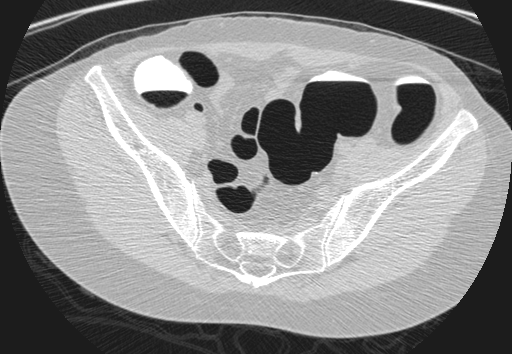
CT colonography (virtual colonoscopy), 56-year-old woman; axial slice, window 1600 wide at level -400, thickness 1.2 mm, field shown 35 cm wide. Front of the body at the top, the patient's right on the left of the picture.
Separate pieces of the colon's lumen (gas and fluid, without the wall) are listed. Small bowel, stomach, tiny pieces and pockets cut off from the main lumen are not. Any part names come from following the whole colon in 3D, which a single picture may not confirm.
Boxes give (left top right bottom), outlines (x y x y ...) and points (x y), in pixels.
Patient prone: fluid settles along the anterior wall.
Level: about 7 cm below the iliac crests. Colon lumen: 3 pieces.
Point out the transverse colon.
On the patient's left, outline (329 71 366 80 375 101 371 125 357 136 337 132 330 159 320 170 312 170 302 182 284 183 271 172 269 156 258 139 262 113 273 101 288 101 294 108 293 125 299 134 305 88 312 78), 4.1 cm wide, fluid fills about 5%, contrast-tagged, about 890 HU, up to 9 mm deep, fluid at (310 71 366 83).
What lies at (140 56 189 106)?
Cecum, 3.0 cm wide, 75% of it is fluid, tagged bright, near 980 HU, up to 26 mm deep, fluid at (140 56 189 93).
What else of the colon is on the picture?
Sigmoid colon near the descending colon, on the patient's left, (392 77 434 143), 2.4 cm wide, 10% of it is fluid, tagged (820 HU), up to 7 mm deep, fluid at (396 77 429 86).